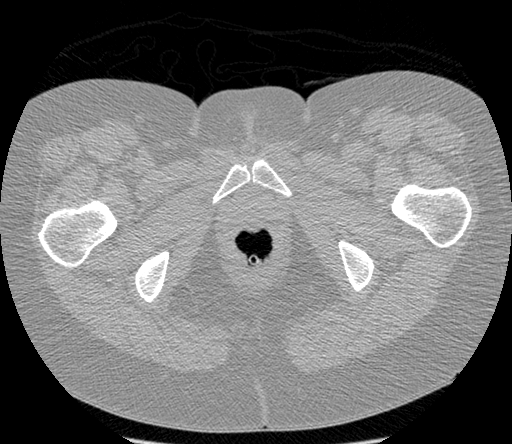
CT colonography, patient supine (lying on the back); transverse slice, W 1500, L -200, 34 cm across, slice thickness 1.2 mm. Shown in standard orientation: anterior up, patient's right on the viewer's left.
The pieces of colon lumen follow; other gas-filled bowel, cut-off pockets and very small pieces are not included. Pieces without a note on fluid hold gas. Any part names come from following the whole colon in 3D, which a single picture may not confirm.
Boxes give (left top right bottom), outlines (x y x y ...) and points (x y), in pixels.
The slice lies about 17 cm below the iliac crests. The open lumen of the colon shows in one place.
1. Rectum, near the midline: (236 230 271 258); 1.3 cm wide.
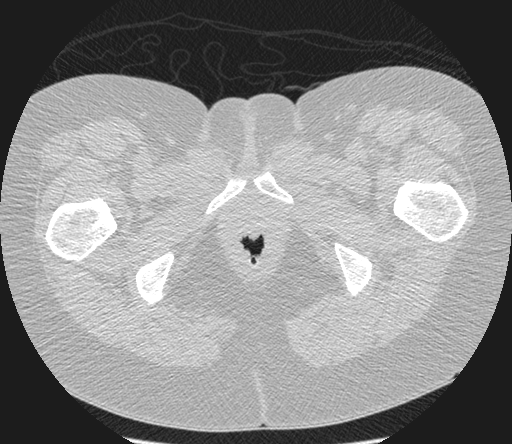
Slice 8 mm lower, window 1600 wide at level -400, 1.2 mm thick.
One piece of colon lumen.
1. Rectum, near the midline: (242 236 262 254); 0.7 cm wide.